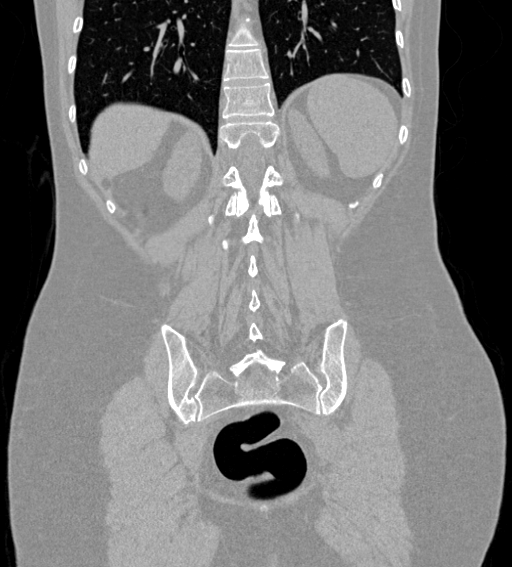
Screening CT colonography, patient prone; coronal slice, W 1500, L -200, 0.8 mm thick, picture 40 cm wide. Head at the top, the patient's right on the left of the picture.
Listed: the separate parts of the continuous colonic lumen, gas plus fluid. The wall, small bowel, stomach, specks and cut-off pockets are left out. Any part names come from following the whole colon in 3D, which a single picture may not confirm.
Boxes give (left top right bottom), outlines (x y x y ...) and points (x y), in pixels.
One piece of colon lumen.
1. Rectum near the sigmoid colon, across the midline: outline (263 412 273 413 278 426 257 441 242 442 239 447 247 452 280 439 291 440 303 454 305 472 292 489 258 497 251 488 276 478 267 470 241 479 225 476 216 463 214 444 226 426); 3.0 cm wide; gas only.